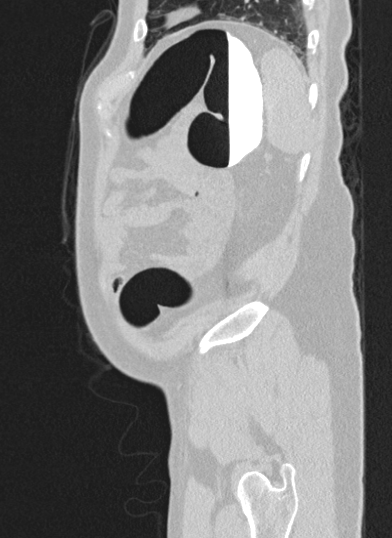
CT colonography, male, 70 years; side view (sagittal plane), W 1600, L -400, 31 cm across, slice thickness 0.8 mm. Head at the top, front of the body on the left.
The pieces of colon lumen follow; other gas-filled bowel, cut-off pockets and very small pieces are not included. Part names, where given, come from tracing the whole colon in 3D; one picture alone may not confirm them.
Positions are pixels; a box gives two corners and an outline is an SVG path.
The fluid lies against the posterior wall of the bowel, so the patient is supine (face up).
The plane lies 12 cm left of the midline. Colon lumen: 2 pieces.
1. Colonic loop: x1=120 y1=268 x2=190 y2=325; 2.9 cm wide; gas-filled, no fluid.
2. Colonic loop: outline M201 30H219L240 41L250 53L261 85L260 139L230 166L204 164L188 146L191 124L200 114L225 120L219 111L208 109L204 97L216 62L212 53L208 55L209 66L198 90L162 126L139 136L130 135L127 129L132 98L155 61L170 47Z; 4.2 cm wide; fluid fills about 30%, tagged bright, near 1010 HU, up to 28 mm deep, fluid at x1=226 y1=34 x2=261 y2=166.